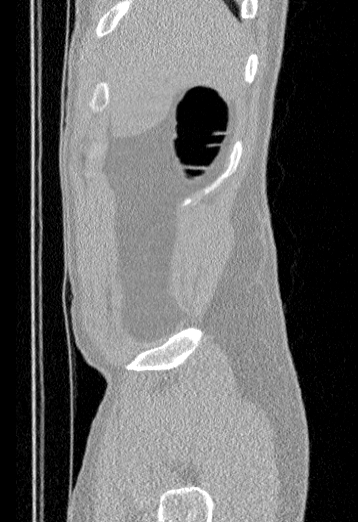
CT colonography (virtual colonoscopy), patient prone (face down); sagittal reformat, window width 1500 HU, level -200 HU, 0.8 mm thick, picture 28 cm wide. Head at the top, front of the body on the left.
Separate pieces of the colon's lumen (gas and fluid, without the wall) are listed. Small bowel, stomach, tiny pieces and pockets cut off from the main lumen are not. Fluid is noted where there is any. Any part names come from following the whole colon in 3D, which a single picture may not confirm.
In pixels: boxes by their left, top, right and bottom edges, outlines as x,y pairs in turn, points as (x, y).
The plane lies 14 cm right of the midline. One piece of colon lumen.
Right colic (hepatic) flexure running into the ascending colon at (l=175, t=87, r=227, b=165): 3.6 cm wide.